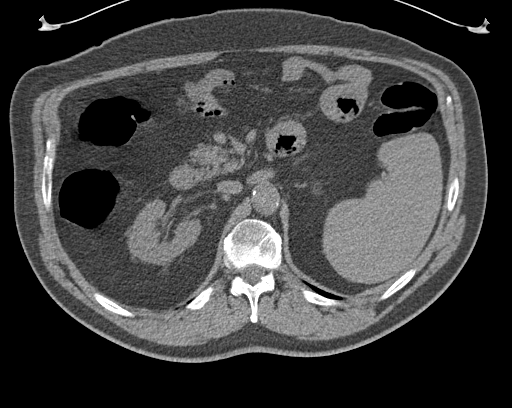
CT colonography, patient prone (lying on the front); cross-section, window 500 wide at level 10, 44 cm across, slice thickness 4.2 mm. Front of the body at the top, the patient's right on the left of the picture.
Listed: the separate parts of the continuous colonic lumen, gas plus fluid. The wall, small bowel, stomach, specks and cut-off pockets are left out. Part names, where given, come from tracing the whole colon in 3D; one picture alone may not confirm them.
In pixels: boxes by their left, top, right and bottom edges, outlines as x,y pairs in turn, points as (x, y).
Level: about 12 cm above the iliac crests. 4 separate pieces of colon lumen.
1. Loop of colon, on the patient's right: (l=60, t=171, r=114, b=223); 3.8 cm wide; gas only.
2. Loop of colon, on the patient's right: (l=81, t=99, r=145, b=144); 3.6 cm wide; no fluid.
3. Loop of colon, on the patient's left: outline (420,112,426,113,428,117,418,125,412,124,406,130,400,131,390,131,381,134,377,134,375,132,375,124,381,118,383,120,386,117,394,114,408,116); 1.5 cm wide; gas-filled, no fluid.
4. Loop of colon, on the patient's left: (l=382, t=83, r=435, b=108); 1.7 cm wide; gas only.